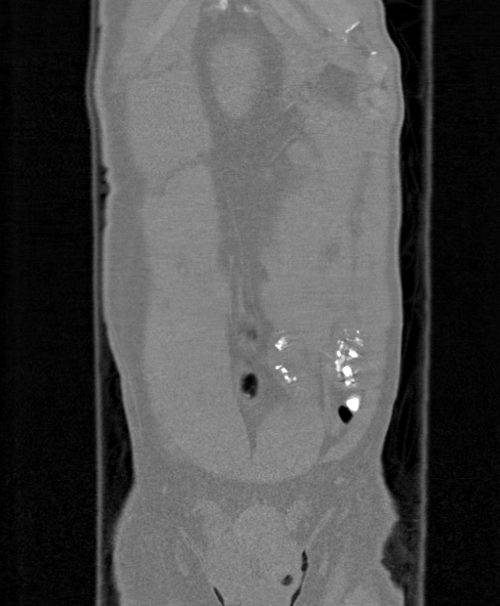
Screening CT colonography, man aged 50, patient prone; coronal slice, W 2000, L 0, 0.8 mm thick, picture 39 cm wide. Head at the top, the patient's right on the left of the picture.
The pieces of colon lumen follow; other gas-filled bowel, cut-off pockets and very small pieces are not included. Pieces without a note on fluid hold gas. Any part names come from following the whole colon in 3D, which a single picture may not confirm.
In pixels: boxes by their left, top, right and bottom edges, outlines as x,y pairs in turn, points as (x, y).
The open lumen of the colon shows in 2 places.
Sigmoid colon, near the midline, at (l=244, t=376, r=254, b=392): 0.6 cm wide. Sigmoid colon, on the patient's left, at (l=339, t=406, r=351, b=422): 0.8 cm wide, gas, with bright residue at its wall.